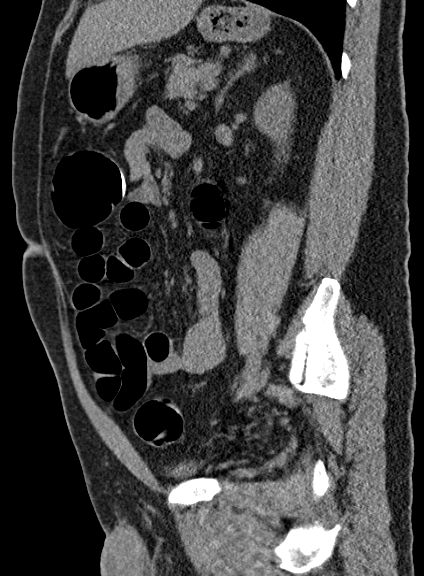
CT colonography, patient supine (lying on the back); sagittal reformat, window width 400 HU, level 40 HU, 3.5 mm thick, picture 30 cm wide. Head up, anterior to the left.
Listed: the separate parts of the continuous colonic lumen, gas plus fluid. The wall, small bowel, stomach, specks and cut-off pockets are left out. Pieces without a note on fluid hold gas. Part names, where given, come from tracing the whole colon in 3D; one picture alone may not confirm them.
Positions are pixels; a box gives two corners and an outline is an SVG path.
The plane lies 5 cm left of the midline. 4 separate pieces of colon lumen.
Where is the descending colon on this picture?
x1=194 y1=197 x2=222 y2=220, 1.6 cm wide; x1=195 y1=186 x2=215 y2=194, 0.5 cm wide.
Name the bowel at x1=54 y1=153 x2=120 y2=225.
Transverse colon, 3.8 cm wide, gas, with bright residue at its wall.
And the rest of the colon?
Sigmoid colon, outline M148 402H153L162 410H173L179 417L181 429L177 436H175L172 422L165 424L150 438H145L140 434L136 428V417L139 410Z, 1.9 cm wide.